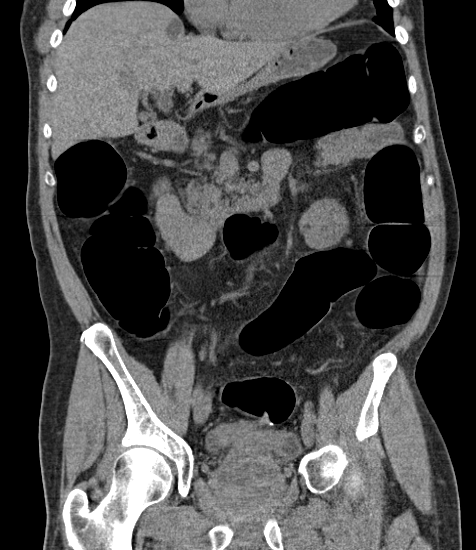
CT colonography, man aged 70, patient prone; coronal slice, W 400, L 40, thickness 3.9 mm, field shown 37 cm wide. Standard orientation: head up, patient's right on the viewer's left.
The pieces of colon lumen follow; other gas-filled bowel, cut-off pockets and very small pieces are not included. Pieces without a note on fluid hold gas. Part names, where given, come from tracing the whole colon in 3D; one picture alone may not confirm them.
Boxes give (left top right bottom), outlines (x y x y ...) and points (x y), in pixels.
The open lumen of the colon shows in 9 places.
Colon, on the patient's right, at (56 141 125 215): 4.8 cm wide. Colon, on the patient's right, at outline (131 195 141 200 142 210 129 212 125 217 142 217 152 234 151 244 134 247 138 251 156 250 163 263 157 269 166 271 168 281 167 297 156 312 157 322 161 322 163 313 165 321 146 334 123 326 121 323 126 320 116 318 104 304 87 276 82 257 89 239 103 239 106 235 94 233 95 224 112 215): 5.0 cm wide. Colon, near the midline, at (223 379 293 420): 2.5 cm wide. Colon, near the midline, at outline (235 216 244 216 250 220 257 220 260 227 265 226 272 229 274 232 273 236 265 240 258 239 254 241 245 252 241 255 236 255 225 240 225 224 229 219): 2.5 cm wide. Colon, on the patient's left, at outline (337 250 364 254 372 262 373 275 332 300 328 297 324 313 297 336 270 350 247 349 242 342 244 331 278 301 297 262): 3.6 cm wide. Colon, on the patient's left, at outline (383 44 397 53 407 92 405 108 392 119 383 120 372 108 367 120 317 134 290 139 271 139 264 134 256 115 272 95 309 76 326 74 353 57 362 61 368 82 368 61 374 53 370 50): 4.5 cm wide. Colon, on the patient's left, at (358 278 418 327): 3.6 cm wide. Colon, on the patient's left, at (365 147 421 221): 4.3 cm wide. Colon, on the patient's left, at (370 226 428 273): 3.5 cm wide.